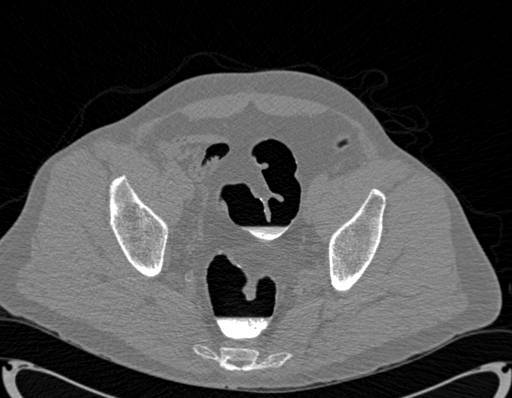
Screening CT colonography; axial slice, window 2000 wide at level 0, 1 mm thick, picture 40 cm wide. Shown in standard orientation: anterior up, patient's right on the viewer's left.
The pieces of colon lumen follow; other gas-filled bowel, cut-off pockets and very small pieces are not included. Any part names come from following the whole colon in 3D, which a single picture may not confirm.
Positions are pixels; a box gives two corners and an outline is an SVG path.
Patient supine (lying on the back): fluid settles along the posterior wall.
Level: about 12 cm below the iliac crests. The open lumen of the colon shows in 2 places.
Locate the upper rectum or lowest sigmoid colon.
Near the midline, outline M220 255L225 256L243 274L245 281L240 291L247 302L257 297L259 280L267 278L274 284L270 318L256 336L232 338L226 336L218 324L207 275L211 262Z, 3.1 cm wide, fluid fills about 30%, tagged bright, near 1620 HU, up to 19 mm deep, fluid at x1=217 y1=315 x2=270 y2=338.
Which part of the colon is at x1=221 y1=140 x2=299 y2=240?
Sigmoid colon, 2.5 cm wide, about 15% fluid, contrast-tagged, about 640 HU, up to 13 mm deep, fluid at x1=239 y1=224 x2=288 y2=240.
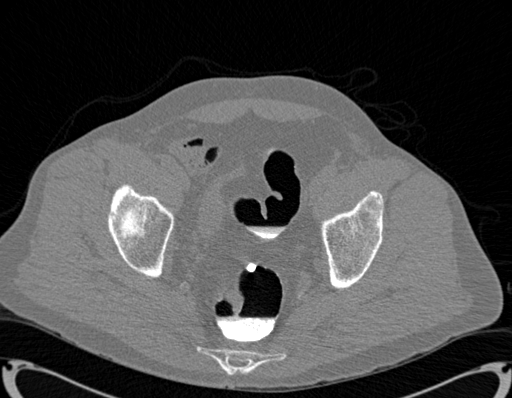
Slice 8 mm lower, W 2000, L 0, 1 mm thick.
The open lumen of the colon shows in 3 places.
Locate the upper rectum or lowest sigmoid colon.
x1=216 y1=301 x2=235 y2=339, 1.4 cm wide, fluid fills about 70%, tagged bright, near 1550 HU, up to 20 mm deep, fluid at x1=218 y1=314 x2=235 y2=339; near the midline, x1=238 y1=266 x2=281 y2=341, 2.9 cm wide, 35% of it is fluid, tagged (1540 HU), up to 21 mm deep, fluid at x1=238 y1=315 x2=275 y2=341.
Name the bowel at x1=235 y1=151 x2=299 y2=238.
Sigmoid colon, 2.2 cm wide, 15% of it is fluid, tagged bright, near 550 HU, up to 11 mm deep, fluid at x1=246 y1=225 x2=286 y2=238.
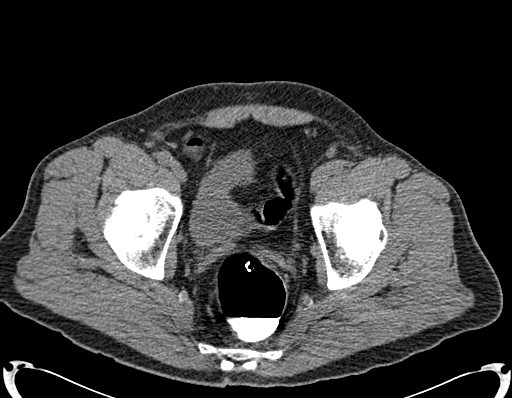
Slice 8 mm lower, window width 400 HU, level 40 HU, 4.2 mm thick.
2 separate pieces of colon lumen.
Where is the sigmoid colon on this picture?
Near the midline, outline M279 199H281L285 204L282 205L283 207L281 208L278 214L279 215L271 221L269 220L271 218H268L264 214V210L268 204L276 203Z, 1.1 cm wide, gas only.
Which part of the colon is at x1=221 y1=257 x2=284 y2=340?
Rectum near the sigmoid colon, 4.8 cm wide, 25% of it is fluid, tagged (1550 HU), up to 21 mm deep, fluid at x1=228 y1=314 x2=278 y2=340.